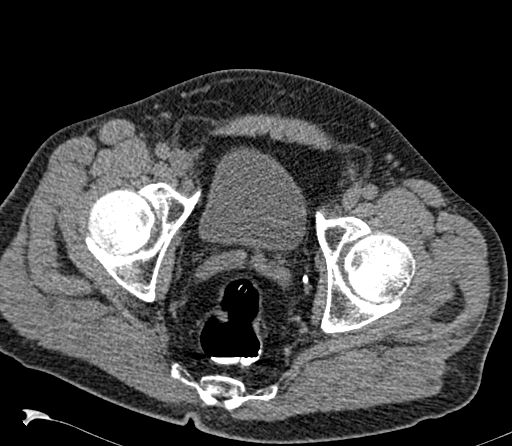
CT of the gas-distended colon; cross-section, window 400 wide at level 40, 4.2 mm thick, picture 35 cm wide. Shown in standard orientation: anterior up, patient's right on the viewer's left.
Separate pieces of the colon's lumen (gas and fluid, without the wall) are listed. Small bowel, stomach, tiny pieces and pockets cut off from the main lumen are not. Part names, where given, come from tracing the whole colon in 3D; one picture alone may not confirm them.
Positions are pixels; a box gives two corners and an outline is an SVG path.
Patient supine (lying on the back): fluid settles along the posterior wall.
The slice lies about 14 cm below the iliac crests. One piece of colon lumen.
| Part | Side | Place | Width | Content |
| --- | --- | --- | --- | --- |
| rectum | near the midline | outline M238 282L236 291L240 292L244 287L242 295L248 291L243 282L249 284L255 292L254 314L248 316L247 323L258 344L255 352L257 359L249 363L215 361L202 344V332L208 324L223 326L234 318L225 299L229 287Z | 2.7 cm | 10% of it is fluid, tagged (670 HU), up to 6 mm deep, fluid at x1=211 y1=355 x2=257 y2=363 |